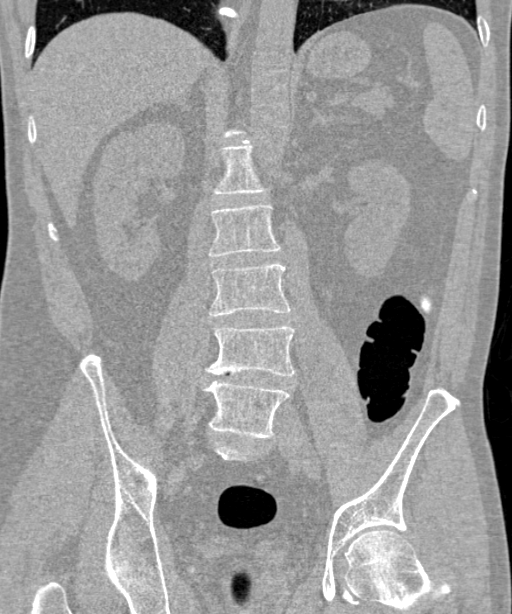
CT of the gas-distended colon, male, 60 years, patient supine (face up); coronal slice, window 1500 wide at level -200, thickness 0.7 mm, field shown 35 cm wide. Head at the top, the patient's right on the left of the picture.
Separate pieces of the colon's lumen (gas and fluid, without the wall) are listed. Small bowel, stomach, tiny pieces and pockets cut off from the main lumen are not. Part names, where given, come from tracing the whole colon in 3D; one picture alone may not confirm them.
Boxes give (left top right bottom), outlines (x y x y ...) and points (x y), in pixels.
The open lumen of the colon shows in 3 places.
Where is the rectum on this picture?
Near the midline, (234 577 247 594), 0.7 cm wide, gas-filled, no fluid.
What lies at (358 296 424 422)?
Descending colon near the sigmoid colon, 3.3 cm wide, gas only.
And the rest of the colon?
Upper rectum or lowest sigmoid colon, near the midline, (219 486 275 527), 2.9 cm wide, gas-filled, no fluid.